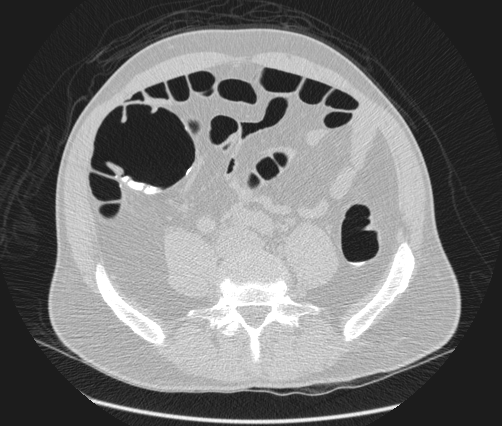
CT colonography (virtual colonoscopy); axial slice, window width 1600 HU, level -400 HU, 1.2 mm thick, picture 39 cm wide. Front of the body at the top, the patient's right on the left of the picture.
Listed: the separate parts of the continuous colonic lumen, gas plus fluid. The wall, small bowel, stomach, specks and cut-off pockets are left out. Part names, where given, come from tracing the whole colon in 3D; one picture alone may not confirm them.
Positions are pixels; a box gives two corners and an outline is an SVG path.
Patient supine: fluid settles along the back wall.
The slice lies about 1 cm below the top of the iliac crests. 6 separate pieces of colon lumen.
Ascending colon, on the patient's right, at x1=90 y1=173 x2=120 y2=200: 1.7 cm wide, gas-filled, no fluid. Ascending colon, on the patient's right, at x1=91 y1=105 x2=194 y2=193: 5.7 cm wide, about 5% fluid, contrast-tagged, about 770 HU, fluid at x1=121 y1=175 x2=159 y2=193. Ascending colon, on the patient's right, at x1=100 y1=204 x2=118 y2=216: 0.9 cm wide, no fluid. Sigmoid colon, near the midline, at x1=257 y1=158 x2=278 y2=178: 1.4 cm wide, gas only. Sigmoid colon, near the midline, at x1=274 y1=153 x2=286 y2=165: 0.7 cm wide, gas-filled, no fluid. Sigmoid-descending junction, on the patient's left, at x1=342 y1=205 x2=377 y2=265: 2.4 cm wide, under 5% fluid, tagged (530 HU), up to 4 mm deep, fluid at x1=350 y1=261 x2=363 y2=265.
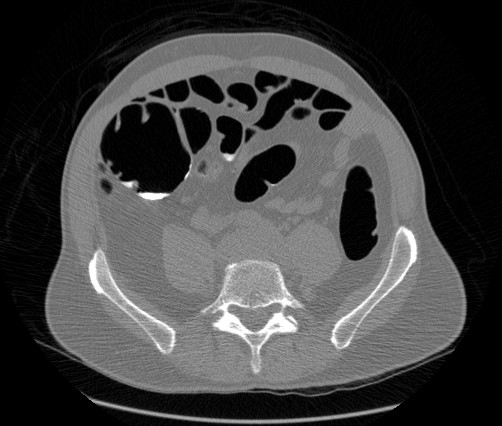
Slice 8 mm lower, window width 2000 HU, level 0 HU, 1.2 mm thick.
4 separate pieces of colon lumen.
Ascending colon, on the patient's right, at x1=101 y1=103 x2=189 y2=199: 4.7 cm wide, fluid fills about 5%, contrast-tagged, about 1930 HU, up to 8 mm deep, fluid at x1=123 y1=180 x2=133 y2=186 and x1=139 y1=190 x2=167 y2=199. Upper cecum or lowest ascending colon, on the patient's right, at outline M187 108H194L200 113H204L210 124V131L206 141L195 152H193L189 143L181 116L180 110Z: 2.0 cm wide, gas-filled, no fluid. Sigmoid colon, near the midline, at outline M277 145H285L292 150L293 167L276 182L263 179L267 188L261 195L249 201L238 199L235 187L244 168L254 157Z: 2.4 cm wide, no fluid. Sigmoid-descending junction, on the patient's left, at x1=340 y1=167 x2=376 y2=259: 2.7 cm wide, no fluid.
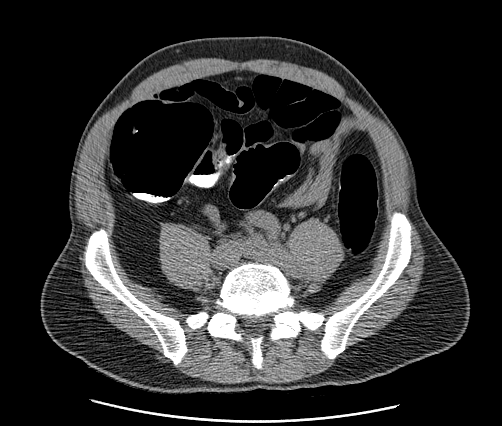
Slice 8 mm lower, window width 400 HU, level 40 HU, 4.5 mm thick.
3 separate pieces of colon lumen.
Ascending colon near the cecum, on the patient's right, at x1=111 y1=101 x2=212 y2=201: 5.1 cm wide, under 5% fluid, tagged bright, near 820 HU, up to 8 mm deep, fluid at x1=132 y1=192 x2=169 y2=201. Sigmoid colon, near the midline, at outline M281 143L290 144L297 151L298 163L294 170L289 173L281 172L280 177L274 174V183L270 189L252 206L240 207L235 204L231 198V189L237 178L234 166L238 163L237 159L241 153L255 150L257 146L269 149Z: 2.9 cm wide, filled with gas. Sigmoid-descending junction, on the patient's left, at x1=339 y1=156 x2=376 y2=248: 2.8 cm wide, filled with gas.